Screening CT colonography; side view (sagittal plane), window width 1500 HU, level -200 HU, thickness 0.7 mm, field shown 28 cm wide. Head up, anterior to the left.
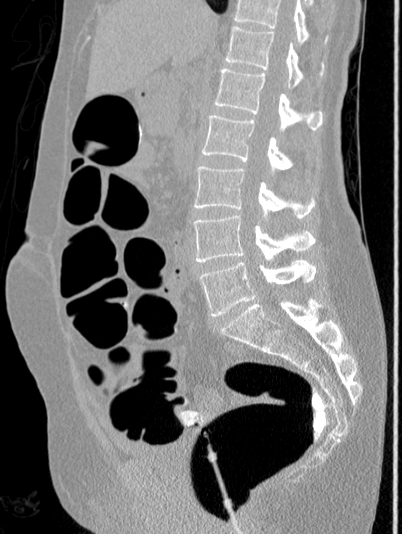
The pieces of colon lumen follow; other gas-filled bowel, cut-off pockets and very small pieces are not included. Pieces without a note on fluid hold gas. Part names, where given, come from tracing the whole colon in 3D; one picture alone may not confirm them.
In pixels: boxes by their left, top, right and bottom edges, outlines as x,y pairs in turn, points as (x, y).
Patient supine (lying on the back): fluid settles along the back wall.
The plane lies in the midline. 11 separate pieces of colon lumen.
Transverse colon at (l=61, t=227, r=117, b=296): 3.3 cm wide. Sigmoid colon at (l=64, t=166, r=100, b=223): 2.4 cm wide. Transverse colon at (l=67, t=279, r=126, b=347): 3.0 cm wide. Hepatic flexure at (l=73, t=96, r=138, b=165): 3.4 cm wide, gas-filled; some tagged residue lies along the wall. Sigmoid colon at (l=88, t=367, r=101, b=384): 0.8 cm wide. Sigmoid colon at (l=102, t=174, r=148, b=229): 2.9 cm wide. Sigmoid colon at (l=109, t=347, r=128, b=362): 1.0 cm wide. Cecum at outline (161,351,169,354,163,366,175,371,172,376,162,378,175,383,174,391,161,393,163,398,170,402,181,397,182,402,171,405,177,420,180,417,198,419,190,424,180,423,181,433,172,441,147,442,143,438,145,427,135,440,128,436,127,428,122,431,114,426,111,404,116,396,141,382,146,370,144,354): 3.0 cm wide, a little fluid, tagged bright, near 450 HU, up to 15 mm deep, fluid at (l=178, t=417, r=198, b=424). Sigmoid colon at (l=124, t=238, r=164, b=287): 2.7 cm wide. Sigmoid colon at (l=133, t=295, r=176, b=338): 2.5 cm wide. Rectum near the sigmoid colon at outline (242,363,278,367,315,386,324,405,326,423,317,440,296,460,249,487,245,501,236,509,220,472,217,451,213,450,205,429,203,457,213,470,226,519,203,506,195,491,192,454,202,429,224,413,244,406,287,403,266,390,250,395,230,387,225,379,227,371): 5.2 cm wide, about 5% fluid, tagged (1620 HU), up to 13 mm deep, fluid at (l=309, t=386, r=326, b=440).